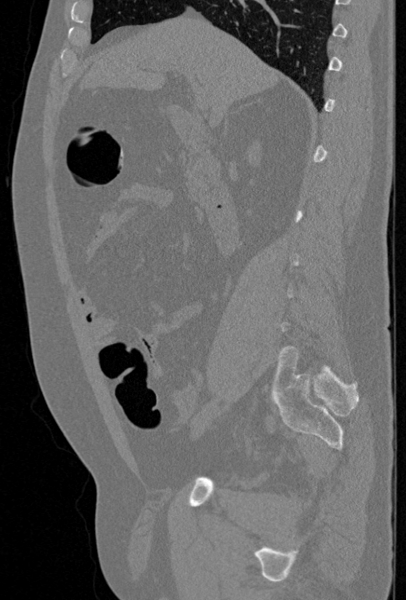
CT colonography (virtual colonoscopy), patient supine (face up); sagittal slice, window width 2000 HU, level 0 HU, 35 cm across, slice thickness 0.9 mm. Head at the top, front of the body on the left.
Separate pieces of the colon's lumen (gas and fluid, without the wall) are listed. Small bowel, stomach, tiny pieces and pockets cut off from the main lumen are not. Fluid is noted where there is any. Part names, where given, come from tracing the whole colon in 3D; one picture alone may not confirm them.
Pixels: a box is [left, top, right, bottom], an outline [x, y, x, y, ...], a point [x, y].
The plane lies 4 cm right of the midline. 2 separate pieces of colon lumen.
| Part | Place | Width |
| --- | --- | --- |
| transverse colon | [67, 131, 119, 183] | 3.5 cm |
| sigmoid colon | outline [117, 343, 123, 344, 128, 353, 136, 349, 145, 363, 145, 387, 155, 396, 155, 403, 150, 409, 159, 413, 158, 423, 153, 427, 140, 427, 131, 421, 116, 396, 117, 386, 124, 382, 124, 377, 135, 367, 129, 366, 114, 377, 109, 377, 102, 370, 100, 351] | 2.7 cm |